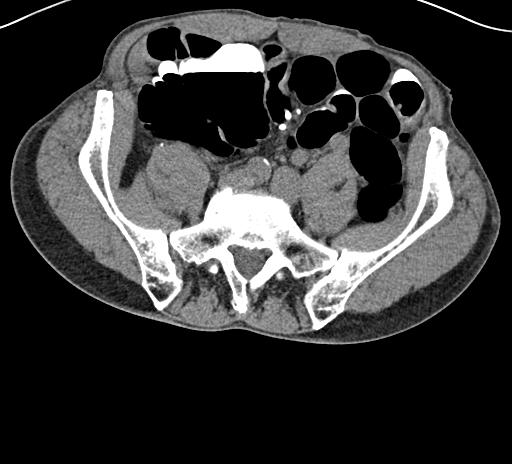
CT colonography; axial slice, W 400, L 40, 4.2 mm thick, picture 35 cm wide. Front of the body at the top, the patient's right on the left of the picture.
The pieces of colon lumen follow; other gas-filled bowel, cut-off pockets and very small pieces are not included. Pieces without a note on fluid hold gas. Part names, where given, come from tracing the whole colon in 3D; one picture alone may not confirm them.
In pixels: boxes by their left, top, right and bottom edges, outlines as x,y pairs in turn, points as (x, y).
Patient prone (lying on the front): fluid settles along the front wall.
Height: about 4 cm below the top of the iliac crests. Colon lumen: 2 pieces.
1. Cecum, near the midline: (l=140, t=44, r=267, b=145); 4.5 cm wide; 25% of it is fluid, tagged bright, near 760 HU, fluid at (l=156, t=44, r=259, b=82).
2. Sigmoid colon, on the patient's left: (l=391, t=70, r=421, b=113); 1.8 cm wide; 25% of it is fluid, tagged (820 HU), up to 11 mm deep, fluid at (l=392, t=70, r=419, b=85).